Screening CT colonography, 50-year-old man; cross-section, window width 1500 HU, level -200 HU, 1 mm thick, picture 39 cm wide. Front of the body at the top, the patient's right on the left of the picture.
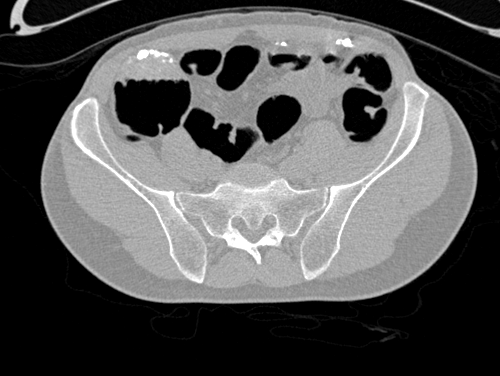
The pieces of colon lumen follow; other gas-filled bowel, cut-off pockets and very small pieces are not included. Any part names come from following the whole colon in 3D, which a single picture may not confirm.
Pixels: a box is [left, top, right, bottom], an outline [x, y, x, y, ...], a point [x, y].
The fluid lies against the front wall of the bowel, so the patient is prone (lying on the front).
Height: about 6 cm below the iliac crests. The open lumen of the colon shows in 3 places.
| Part | Side | Place | Width | Content |
| --- | --- | --- | --- | --- |
| cecum | on the patient's right | [115, 50, 189, 135] | 5.3 cm | 30% of it is fluid, near 120 HU, up to 29 mm deep, fluid at [118, 50, 185, 86] |
| sigmoid colon | near the midline | [217, 46, 258, 89] | 2.3 cm | gas only |
| sigmoid colon near the descending colon | on the patient's left | [343, 88, 386, 140] | 1.8 cm | gas only |